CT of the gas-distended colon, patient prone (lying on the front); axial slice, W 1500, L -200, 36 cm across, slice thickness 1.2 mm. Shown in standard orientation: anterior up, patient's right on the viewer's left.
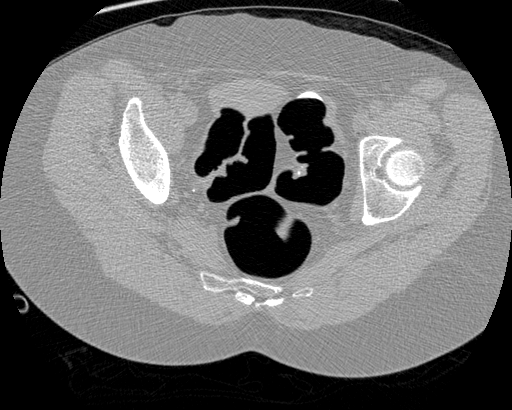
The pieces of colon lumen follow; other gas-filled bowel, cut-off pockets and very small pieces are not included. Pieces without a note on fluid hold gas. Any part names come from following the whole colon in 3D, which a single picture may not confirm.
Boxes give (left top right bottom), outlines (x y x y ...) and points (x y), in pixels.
Level: about 12 cm below the iliac crests. The open lumen of the colon shows in 2 places.
| Part | Side | Place | Width | Content |
| --- | --- | --- | --- | --- |
| upper rectum or lowest sigmoid colon | near the midline | (225 195 310 277) | 3.5 cm | gas |
| sigmoid colon | on the patient's left | outline (305 92 322 98 324 115 320 120 333 136 332 142 322 146 320 151 336 154 343 163 339 193 325 204 291 200 275 190 283 172 289 171 293 180 308 174 309 163 297 159 308 151 293 149 289 141 294 135 286 134 278 124 283 107) | 2.7 cm | under 5% fluid, contrast-tagged, about 920 HU, up to 8 mm deep, fluid at (296 92 322 102) |